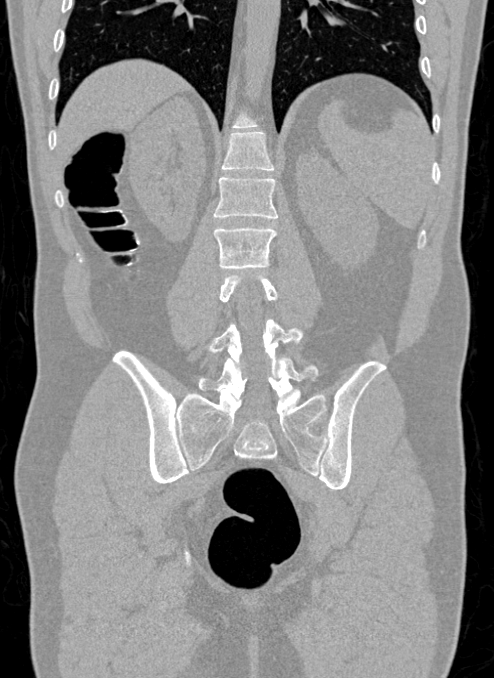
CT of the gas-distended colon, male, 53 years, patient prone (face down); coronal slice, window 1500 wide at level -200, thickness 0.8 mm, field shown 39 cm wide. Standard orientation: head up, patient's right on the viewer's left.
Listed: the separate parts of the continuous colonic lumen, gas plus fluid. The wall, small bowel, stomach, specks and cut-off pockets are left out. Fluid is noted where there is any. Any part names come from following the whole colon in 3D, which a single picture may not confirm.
In pixels: boxes by their left, top, right and bottom edges, outlines as x,y pairs in turn, points as (x, y).
4 separate pieces of colon lumen.
1. Right colic (hepatic) flexure running into the ascending colon, on the patient's right: (l=65, t=132, r=124, b=206); 3.5 cm wide.
2. Ascending colon near the right colic (hepatic) flexure, on the patient's right: (l=78, t=212, r=123, b=226); 1.1 cm wide; gas, with bright residue at its wall.
3. Ascending colon, on the patient's right: (l=91, t=229, r=136, b=251); 1.7 cm wide; gas, with bright residue at its wall.
4. Rectum, near the midline: (l=209, t=469, r=299, b=588); 4.9 cm wide.